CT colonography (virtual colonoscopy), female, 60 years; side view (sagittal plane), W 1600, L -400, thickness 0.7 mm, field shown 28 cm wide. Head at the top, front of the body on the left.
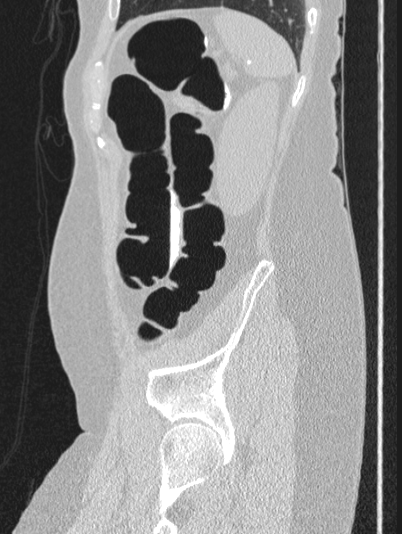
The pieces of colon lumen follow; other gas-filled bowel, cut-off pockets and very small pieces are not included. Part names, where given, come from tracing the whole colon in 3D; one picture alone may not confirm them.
Positions are pixels; a box gives two corners and an outline is an SVG path.
The fluid lies against the back wall of the bowel, so the patient is supine (face up).
The plane lies 9 cm left of the midline. Colon lumen: 5 pieces.
Transverse colon at outline M121 75L144 82L161 101L164 138L158 149L165 158V172L169 176L165 189L173 192V205L180 212V251L162 277H150L151 285L130 275L138 287L126 283L117 260V249L123 240L145 244L150 238L126 231L137 227L136 222L129 220L126 205L131 194V163L141 153L123 145L117 124L108 113L113 82Z: 3.5 cm wide, 5% of it is fluid, tagged (760 HU), up to 10 mm deep, fluid at x1=168 y1=191 x2=181 y2=264. Descending colon running into the left colic (splenic) flexure at outline M179 18L191 20L203 35L200 57L213 61L222 86L228 90L225 108L213 109L184 94L182 89L188 76L173 89L157 86L137 70L136 58L129 56V42L144 26Z: 4.4 cm wide, under 5% fluid, tagged bright, near 580 HU, up to 6 mm deep, fluid at x1=222 y1=87 x2=229 y2=108. Sigmoid-descending junction at x1=139 y1=322 x2=160 y2=338: 0.9 cm wide, gas-filled, no fluid. Descending colon near the sigmoid colon at outline M206 204L218 208L222 215V234L212 245L222 248L224 262L214 272L212 284L198 289L197 300L188 310L178 312L174 326L165 327L146 317L144 305L154 291L163 287L173 291L179 287L170 274L180 258L189 256L182 249L187 244L184 214Z: 2.5 cm wide, gas-filled, no fluid. Descending colon at x1=170 y1=113 x2=212 y2=206: 2.8 cm wide, filled with gas.